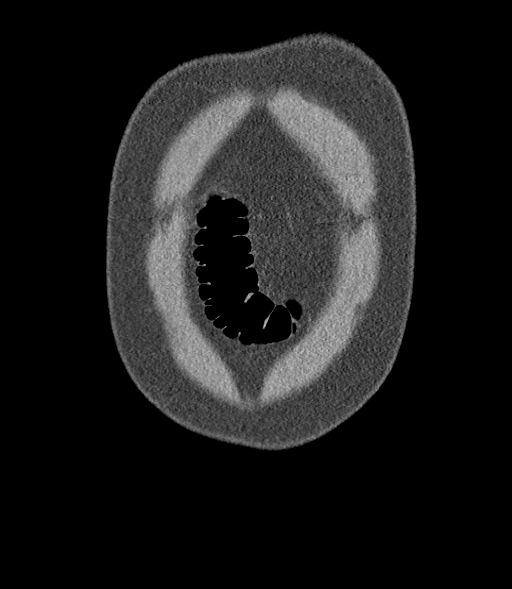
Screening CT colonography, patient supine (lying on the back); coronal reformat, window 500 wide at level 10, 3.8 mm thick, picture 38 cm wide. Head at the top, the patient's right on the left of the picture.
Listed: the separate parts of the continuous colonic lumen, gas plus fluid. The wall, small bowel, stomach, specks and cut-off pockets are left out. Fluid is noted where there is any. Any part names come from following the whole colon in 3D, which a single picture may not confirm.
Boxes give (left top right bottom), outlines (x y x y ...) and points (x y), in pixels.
One piece of colon lumen.
1. Transverse colon, on the patient's right: outline (226 200 243 208 232 218 245 221 246 230 228 236 248 241 244 253 252 259 242 269 256 276 256 289 241 303 256 293 272 303 261 320 263 333 281 306 289 318 287 336 247 340 241 330 230 335 227 323 216 324 220 314 208 316 206 308 214 305 206 302 213 297 202 298 200 287 212 282 200 281 197 270 208 264 196 256 206 245 197 237 209 228 200 220 205 209); 2.9 cm wide.